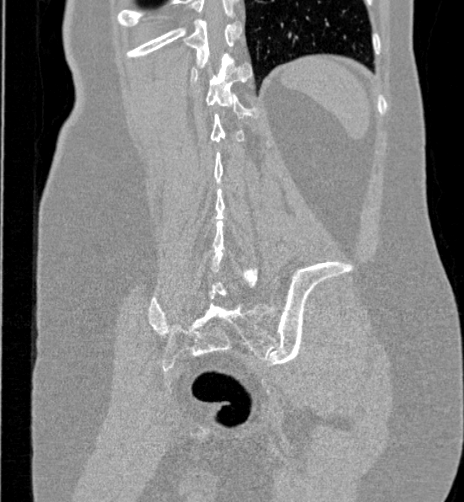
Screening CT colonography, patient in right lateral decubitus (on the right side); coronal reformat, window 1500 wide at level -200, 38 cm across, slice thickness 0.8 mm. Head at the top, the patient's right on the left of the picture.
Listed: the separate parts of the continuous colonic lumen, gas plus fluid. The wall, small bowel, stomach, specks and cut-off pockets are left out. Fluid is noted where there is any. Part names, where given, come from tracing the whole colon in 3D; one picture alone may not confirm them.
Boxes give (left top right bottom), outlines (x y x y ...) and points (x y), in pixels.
One piece of colon lumen.
| Part | Side | Place | Width |
| --- | --- | --- | --- |
| rectum near the sigmoid colon | near the midline | outline (204 373 223 374 237 381 246 392 250 402 249 411 244 421 231 426 225 425 218 421 217 415 222 406 231 404 229 400 209 401 199 399 194 395 193 384) | 2.3 cm |